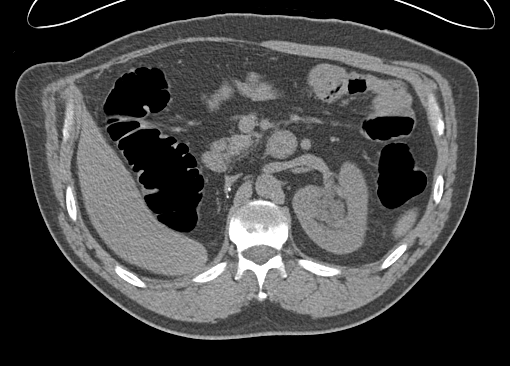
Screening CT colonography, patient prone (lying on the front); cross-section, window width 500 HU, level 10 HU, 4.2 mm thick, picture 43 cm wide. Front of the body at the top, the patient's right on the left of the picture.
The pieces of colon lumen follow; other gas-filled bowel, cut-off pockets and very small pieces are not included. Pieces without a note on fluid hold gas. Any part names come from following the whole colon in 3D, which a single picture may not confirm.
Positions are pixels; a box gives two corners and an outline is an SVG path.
Level: about 12 cm above the top of the iliac crests. 5 separate pieces of colon lumen.
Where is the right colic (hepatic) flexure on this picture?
On the patient's right, outline M129 123H137L138 125L129 129L115 139L111 136L108 130L109 127L115 124Z, 1.1 cm wide; right colic (hepatic) flexure running into the ascending colon, on the patient's right, outline M152 130L158 132L156 137L159 140L173 139L168 146L173 150L180 144L184 145L187 150L180 154L182 158L189 154L194 159L195 165L184 168L186 172L197 170L191 181L199 176L202 179L194 206L156 212L148 204L146 196L162 193L164 189L146 187L140 180L145 169H134L135 163L130 162L125 148L119 145L124 138Z, 3.4 cm wide.
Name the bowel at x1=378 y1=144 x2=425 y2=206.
Descending colon, 3.0 cm wide.
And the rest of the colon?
Transverse colon near the right colic (hepatic) flexure, on the patient's right, outline M143 68L147 69L152 77L156 76L154 70L162 75L163 85L159 90L168 94L167 100L164 98L161 100L165 104L164 106L152 111L147 103H142L143 115L106 108L107 100L116 88L117 81L119 79L120 82H123L124 75L132 74L138 77L137 70Z, 2.6 cm wide.
Ascending colon near the right colic (hepatic) flexure, on the patient's right, x1=160 y1=211 x2=196 y2=229, 1.5 cm wide.